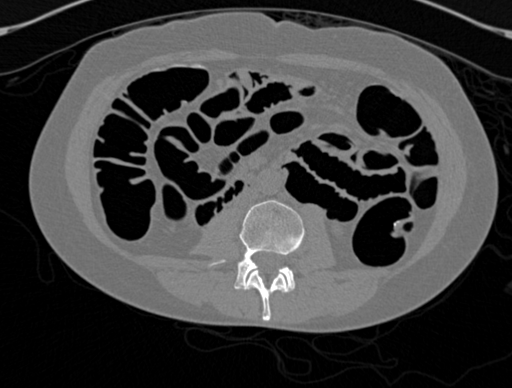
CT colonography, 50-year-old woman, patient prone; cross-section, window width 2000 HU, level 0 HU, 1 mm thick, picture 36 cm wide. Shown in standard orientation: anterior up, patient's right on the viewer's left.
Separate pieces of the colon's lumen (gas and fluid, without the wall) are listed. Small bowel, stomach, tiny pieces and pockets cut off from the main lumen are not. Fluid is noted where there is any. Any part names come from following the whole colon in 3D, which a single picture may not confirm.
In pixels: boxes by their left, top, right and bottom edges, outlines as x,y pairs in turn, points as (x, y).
Level: about 5 cm above the iliac crests. Colon lumen: 6 pieces.
Right colic (hepatic) flexure, on the patient's right, at (l=94, t=114, r=146, b=164): 2.4 cm wide. Right colic (hepatic) flexure running into the ascending colon, on the patient's right, at (l=95, t=161, r=154, b=239): 3.1 cm wide. Transverse colon running into the right colic (hepatic) flexure, on the patient's right, at outline (116,99,125,103,139,116,148,122,149,126,147,127,125,113,124,111,113,107,112,104): 0.7 cm wide. Transverse colon near the right colic (hepatic) flexure, on the patient's right, at outline (178,65,185,65,186,68,192,65,200,66,199,69,207,73,207,84,192,99,181,99,179,106,170,111,163,107,162,113,152,119,128,96,128,87,143,76,177,68): 2.6 cm wide. Descending colon, on the patient's left, at (l=353, t=197, r=410, b=265): 2.7 cm wide. Transverse colon, on the patient's left, at (l=357, t=86, r=420, b=136): 2.8 cm wide.